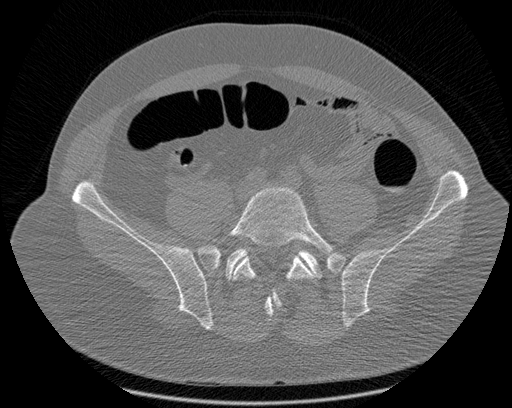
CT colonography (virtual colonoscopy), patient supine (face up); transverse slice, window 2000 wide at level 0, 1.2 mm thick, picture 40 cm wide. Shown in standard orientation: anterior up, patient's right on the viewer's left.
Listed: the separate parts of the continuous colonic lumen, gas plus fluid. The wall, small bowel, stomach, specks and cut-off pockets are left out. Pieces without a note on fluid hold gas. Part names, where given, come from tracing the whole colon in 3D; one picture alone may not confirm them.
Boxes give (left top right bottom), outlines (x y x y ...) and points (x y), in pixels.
Height: about 4 cm below the iliac crests. The open lumen of the colon shows in 5 places.
1. Colonic loop, on the patient's right: outline (204 89 213 90 219 96 223 118 220 125 194 135 161 140 148 148 140 149 132 145 128 131 133 119 148 104 188 91 198 102 197 92); 3.4 cm wide.
2. Colonic loop, on the patient's right: (181 149 192 163); 0.8 cm wide.
3. Colonic loop, on the patient's right: (223 85 243 127); 1.4 cm wide.
4. Colonic loop, near the midline: (245 82 288 129); 3.0 cm wide.
5. Colonic loop, on the patient's left: (374 140 415 185); 3.1 cm wide.